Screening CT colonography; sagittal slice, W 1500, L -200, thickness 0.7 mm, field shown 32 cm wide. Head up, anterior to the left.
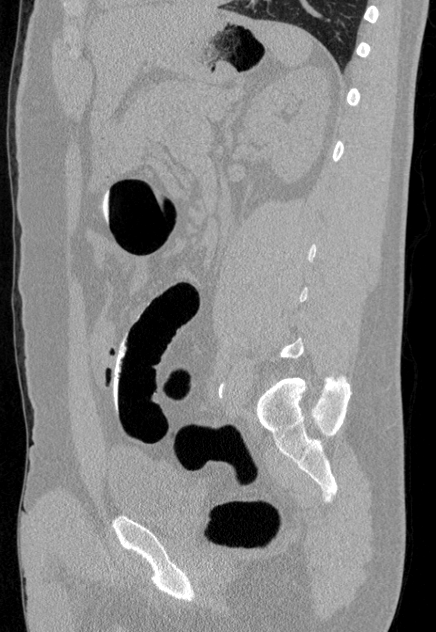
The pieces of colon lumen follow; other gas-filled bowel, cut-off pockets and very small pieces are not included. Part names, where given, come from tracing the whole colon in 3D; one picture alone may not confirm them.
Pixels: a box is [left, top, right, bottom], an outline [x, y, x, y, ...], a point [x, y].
The fluid lies against the anterior wall of the bowel, so the patient is prone.
The plane lies 4 cm left of the midline. Colon lumen: 5 pieces.
Transverse colon at [103, 180, 175, 254]: 3.9 cm wide, fluid fills about 5%, tagged (480 HU), up to 6 mm deep, fluid at [103, 191, 110, 221]. Sigmoid colon at outline [180, 283, 197, 292, 198, 306, 175, 329, 158, 362, 150, 366, 155, 373, 155, 388, 149, 401, 158, 405, 167, 428, 156, 441, 146, 442, 125, 430, 115, 408, 113, 386, 119, 345, 129, 337, 131, 328, 153, 300]: 3.1 cm wide, 5% of it is fluid, contrast-tagged, about 550 HU, fluid at [113, 342, 127, 410]. Sigmoid colon at [165, 371, 188, 398]: 1.5 cm wide, filled with gas. Rectosigmoid region at outline [192, 425, 215, 431, 231, 426, 242, 439, 256, 469, 253, 479, 242, 482, 238, 478, 236, 467, 225, 460, 208, 459, 195, 469, 183, 465, 175, 448, 176, 435]: 2.8 cm wide, gas-filled, no fluid. Rectum at [205, 502, 278, 547]: 3.2 cm wide, filled with gas.